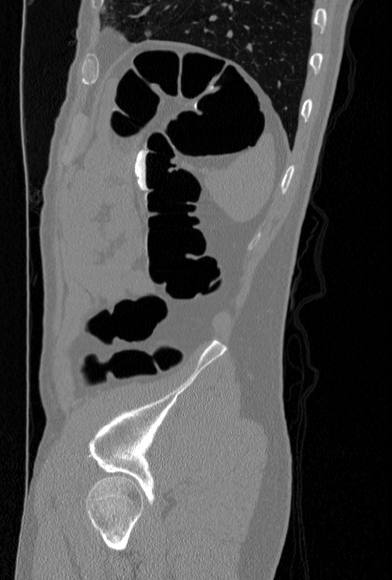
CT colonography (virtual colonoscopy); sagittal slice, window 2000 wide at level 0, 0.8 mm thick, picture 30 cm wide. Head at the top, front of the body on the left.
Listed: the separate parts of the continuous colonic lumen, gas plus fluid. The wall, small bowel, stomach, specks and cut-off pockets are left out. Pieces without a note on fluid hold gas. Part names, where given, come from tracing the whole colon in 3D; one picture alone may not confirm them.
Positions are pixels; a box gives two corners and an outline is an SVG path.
The fluid lies against the anterior wall of the bowel, so the patient is prone (face down).
The plane lies 10 cm left of the midline. 7 separate pieces of colon lumen.
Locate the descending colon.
Outline M153 133H160L172 150L169 163L175 165L166 170L189 172L200 187L197 200L185 203L194 206L186 214L198 220L191 226L201 232L205 247L200 254L186 252L184 256L194 261L204 256L215 260L219 274L208 288L219 284L209 292L174 297L166 290L165 281L157 283L150 274L149 252L145 250V235L150 228L145 220L160 213L145 209V191L137 182L135 162Z, 3.4 cm wide, fluid fills about 5%, contrast-tagged, about 780 HU, up to 11 mm deep, fluid at x1=135 y1=142 x2=149 y2=206 and x1=145 y1=234 x2=147 y2=250; outline M229 65L256 97L263 116L262 130L253 145L239 150L188 155L172 142L166 131L168 125L181 112L192 111L201 116L199 101L221 88L215 84Z, 4.5 cm wide, gas-filled; some tagged residue lies along the wall.
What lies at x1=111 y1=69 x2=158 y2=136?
Splenic flexure running into the transverse colon, 2.7 cm wide.
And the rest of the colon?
Junction of the sigmoid and descending colon, outline M160 349L178 351L181 356L175 364L166 369H162L153 358L152 364L156 371L154 373H136L120 377L109 369L104 374L105 378L94 383L89 380L84 369L86 358L91 355L98 364L103 365L108 363L114 354L122 351L134 350L152 356Z, 1.9 cm wide.
Sigmoid colon, outline M146 296L161 299L166 313L145 338L127 340L115 335L110 343H107L89 330L90 320L104 310L111 315L120 302L127 299L136 302Z, 2.9 cm wide.
Splenic flexure, x1=134 y1=50 x2=178 y2=95, 2.5 cm wide.
Splenic flexure, x1=181 y1=54 x2=224 y2=97, 2.3 cm wide.